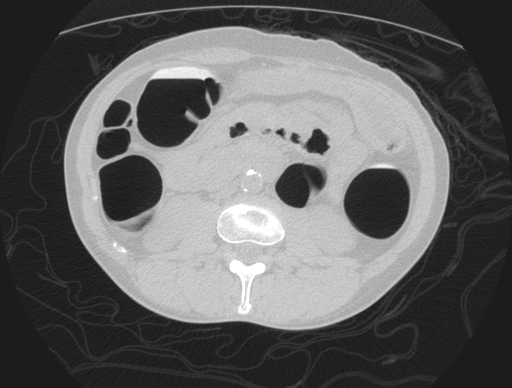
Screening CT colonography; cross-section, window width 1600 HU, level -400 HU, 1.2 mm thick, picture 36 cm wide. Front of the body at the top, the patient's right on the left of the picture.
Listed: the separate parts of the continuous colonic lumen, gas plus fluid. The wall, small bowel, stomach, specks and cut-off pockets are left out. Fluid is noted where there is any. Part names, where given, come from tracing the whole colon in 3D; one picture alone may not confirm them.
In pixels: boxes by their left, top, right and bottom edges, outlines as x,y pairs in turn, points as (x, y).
The fluid lies against the anterior wall of the bowel, so the patient is prone (face down).
The slice lies about 8 cm above the iliac crests. 4 separate pieces of colon lumen.
1. Loop of colon, on the patient's right: (l=100, t=156, r=161, b=220); 3.9 cm wide.
2. Loop of colon, on the patient's right: (l=137, t=66, r=218, b=146); 3.4 cm wide; about 15% fluid, contrast-tagged, about 270 HU, up to 11 mm deep, fluid at (l=151, t=66, r=213, b=80).
3. Loop of colon, on the patient's left: (l=276, t=164, r=322, b=206); 2.2 cm wide.
4. Loop of colon, on the patient's left: (l=345, t=164, r=408, b=237); 4.4 cm wide; a little fluid, tagged bright, near 210 HU, up to 4 mm deep, fluid at (l=372, t=164, r=393, b=169).